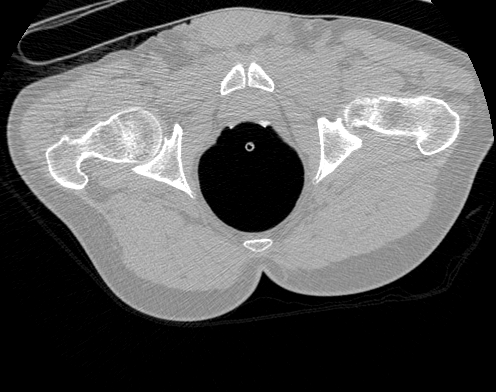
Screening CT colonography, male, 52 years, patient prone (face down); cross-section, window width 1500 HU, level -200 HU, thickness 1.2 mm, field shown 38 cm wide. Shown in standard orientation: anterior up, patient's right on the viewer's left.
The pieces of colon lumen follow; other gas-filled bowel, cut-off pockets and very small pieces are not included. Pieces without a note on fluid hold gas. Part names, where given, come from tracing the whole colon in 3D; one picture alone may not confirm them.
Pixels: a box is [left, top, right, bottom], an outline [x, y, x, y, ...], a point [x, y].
The slice lies about 15 cm below the top of the iliac crests. The open lumen of the colon shows in one place.
1. Rectum, across the midline: [198, 123, 303, 231]; 7.5 cm wide; gas, with bright residue at its wall.